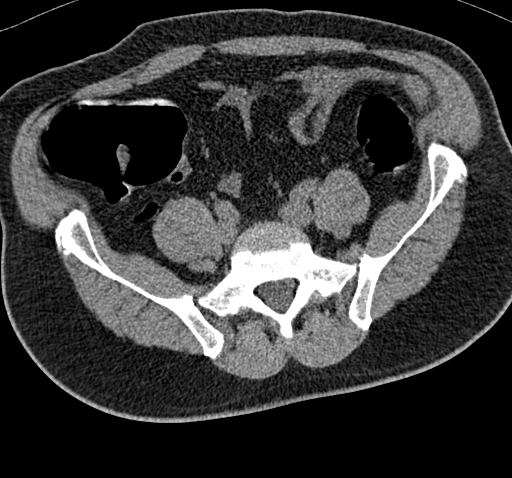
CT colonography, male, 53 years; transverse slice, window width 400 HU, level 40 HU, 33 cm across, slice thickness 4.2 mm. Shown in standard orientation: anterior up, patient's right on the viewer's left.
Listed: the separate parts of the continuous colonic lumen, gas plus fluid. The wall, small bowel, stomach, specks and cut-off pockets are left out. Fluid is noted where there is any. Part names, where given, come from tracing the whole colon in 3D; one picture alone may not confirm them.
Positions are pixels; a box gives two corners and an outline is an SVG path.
The fluid lies against the anterior wall of the bowel, so the patient is prone (lying on the front).
Height: about 3 cm below the iliac crests. Colon lumen: 2 pieces.
| Part | Side | Place | Width | Content |
| --- | --- | --- | --- | --- |
| cecum near the ascending colon | on the patient's right | x1=48 y1=100 x2=185 y2=200 | 3.9 cm | 5% of it is fluid, about 130 HU, up to 6 mm deep, fluid at x1=91 y1=100 x2=174 y2=108 |
| sigmoid-descending junction | on the patient's left | x1=359 y1=100 x2=410 y2=164 | 2.4 cm | gas |